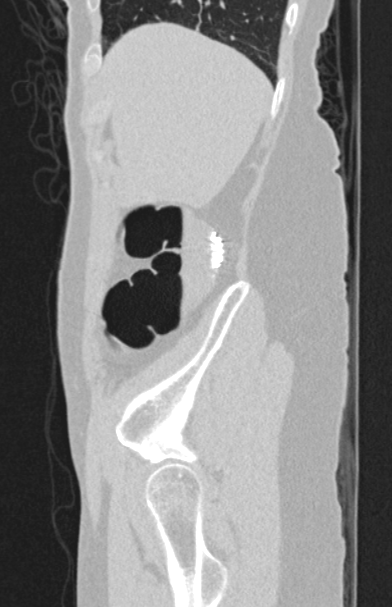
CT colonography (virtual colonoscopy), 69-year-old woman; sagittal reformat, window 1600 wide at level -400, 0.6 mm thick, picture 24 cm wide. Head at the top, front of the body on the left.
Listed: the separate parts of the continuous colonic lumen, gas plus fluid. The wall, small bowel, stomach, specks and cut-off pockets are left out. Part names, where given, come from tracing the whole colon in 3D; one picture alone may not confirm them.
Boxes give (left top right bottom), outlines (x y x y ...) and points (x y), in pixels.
Patient supine: fluid settles along the back wall.
The plane lies 10 cm right of the midline. Colon lumen: one piece.
1. Right colic (hepatic) flexure running into the ascending colon: outline (145 206 156 211 169 206 190 207 220 238 221 260 210 295 167 332 158 333 147 324 153 337 147 345 134 347 107 331 103 317 106 296 122 280 132 287 132 277 139 270 156 275 158 271 152 267 152 261 158 255 180 254 173 246 167 246 167 238 160 249 148 256 128 253 125 219); 3.4 cm wide; 30% of it is fluid, up to 30 mm deep, fluid at (174 206 221 318).